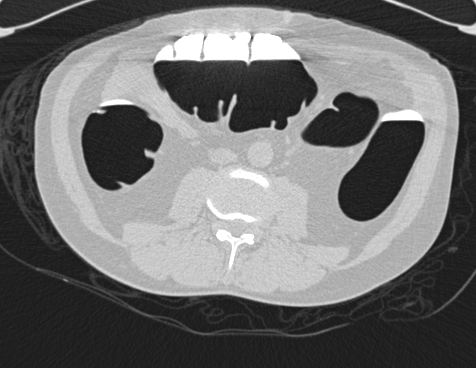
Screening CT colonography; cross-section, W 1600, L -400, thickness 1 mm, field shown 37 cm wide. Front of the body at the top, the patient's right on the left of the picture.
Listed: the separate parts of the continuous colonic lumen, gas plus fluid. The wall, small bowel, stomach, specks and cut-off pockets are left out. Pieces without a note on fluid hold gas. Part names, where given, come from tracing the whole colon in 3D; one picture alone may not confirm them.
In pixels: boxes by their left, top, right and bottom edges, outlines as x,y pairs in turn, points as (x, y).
Patient prone (face down): fluid settles along the front wall.
The slice lies about 4 cm above the top of the iliac crests. Colon lumen: 4 pieces.
1. Loop of colon, on the patient's right: (l=82, t=100, r=162, b=189); 4.8 cm wide; under 5% fluid, tagged bright, near 780 HU, up to 6 mm deep, fluid at (l=101, t=100, r=133, b=107).
2. Loop of colon, across the midline: (l=154, t=32, r=316, b=131); 5.6 cm wide; 30% of it is fluid, tagged (900 HU), up to 25 mm deep, fluid at (l=155, t=32, r=298, b=63).
3. Loop of colon, on the patient's left: (l=303, t=93, r=377, b=146); 2.9 cm wide.
4. Loop of colon, on the patient's left: outline (407,110,422,118,423,138,400,188,374,217,358,220,348,216,339,202,343,178,359,161,383,119); 4.0 cm wide; fluid fills about 5%, contrast-tagged, about 1040 HU, up to 10 mm deep, fluid at (l=383, t=110, r=422, b=122).